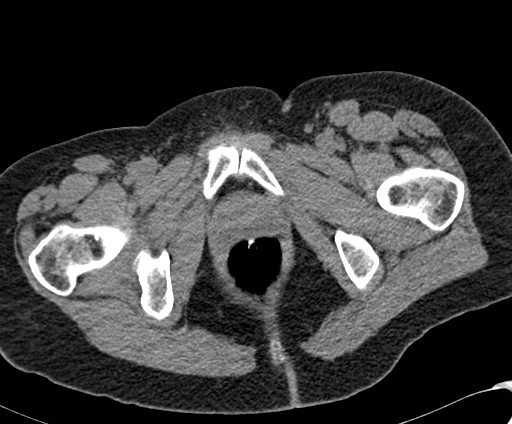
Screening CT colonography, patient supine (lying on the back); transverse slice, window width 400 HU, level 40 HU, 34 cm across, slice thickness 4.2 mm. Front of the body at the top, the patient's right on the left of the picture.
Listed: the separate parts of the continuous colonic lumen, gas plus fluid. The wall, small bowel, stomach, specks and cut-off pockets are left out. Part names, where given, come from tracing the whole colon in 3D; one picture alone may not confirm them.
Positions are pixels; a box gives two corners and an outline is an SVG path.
Height: about 17 cm below the top of the iliac crests. One piece of colon lumen.
Rectum, near the midline, at x1=232 y1=241 x2=278 y2=280: 1.6 cm wide, no fluid.